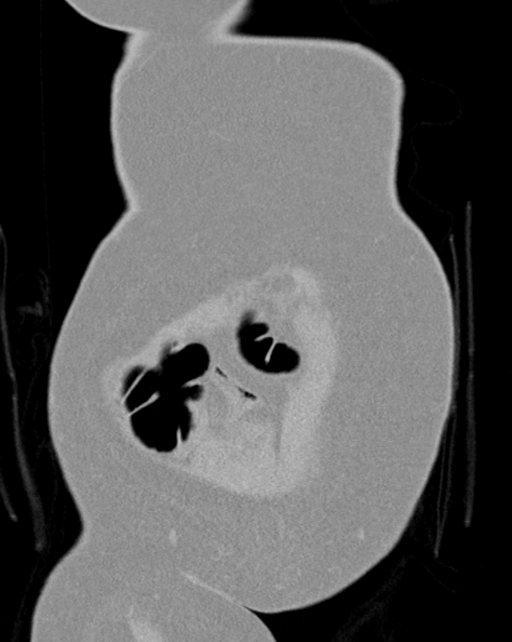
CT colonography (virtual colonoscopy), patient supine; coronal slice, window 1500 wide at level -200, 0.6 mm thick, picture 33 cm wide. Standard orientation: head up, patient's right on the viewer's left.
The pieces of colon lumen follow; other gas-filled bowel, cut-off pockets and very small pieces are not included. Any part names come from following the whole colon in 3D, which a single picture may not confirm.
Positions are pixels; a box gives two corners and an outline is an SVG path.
The open lumen of the colon shows in 2 places.
| Part | Side | Place | Width | Content |
| --- | --- | --- | --- | --- |
| cecum | on the patient's right | outline M194 343L204 348L208 361L202 374L181 386H198L199 390L195 397L188 396L183 401L189 413L188 430L183 439L178 426L175 445L170 450H158L145 444L136 434L132 415L157 400L159 391L152 392L131 410L127 398L148 371L162 369L167 355H174Z | 2.6 cm | filled with gas |
| transverse colon | near the midline | outline M245 321L250 325L262 323L267 328L265 332L256 336L253 340L261 341L264 338H271V344L263 358L266 365L270 361L277 343L285 345L296 353L297 364L290 370L280 371H267L252 364L244 356L241 349L239 331Z | 1.5 cm | no fluid |